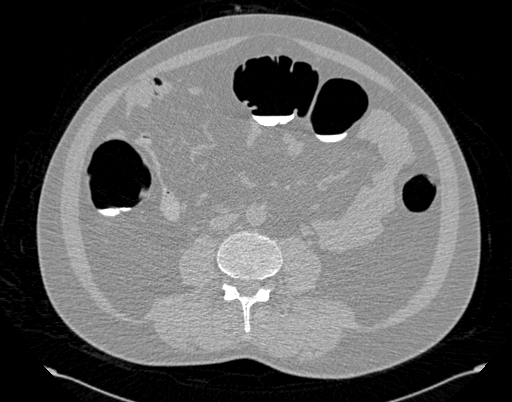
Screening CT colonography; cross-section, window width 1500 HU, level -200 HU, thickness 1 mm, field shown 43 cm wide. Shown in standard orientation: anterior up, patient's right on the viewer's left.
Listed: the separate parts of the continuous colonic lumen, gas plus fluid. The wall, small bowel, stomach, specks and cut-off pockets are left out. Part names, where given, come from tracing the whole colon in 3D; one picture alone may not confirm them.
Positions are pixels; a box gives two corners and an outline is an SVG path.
The fluid lies against the posterior wall of the bowel, so the patient is supine (face up).
Height: about 5 cm above the top of the iliac crests. Colon lumen: 4 pieces.
| Part | Side | Place | Width | Content |
| --- | --- | --- | --- | --- |
| ascending colon | on the patient's right | x1=88 y1=140 x2=150 y2=215 | 4.4 cm | about 5% fluid, tagged bright, near 920 HU, up to 8 mm deep, fluid at x1=99 y1=206 x2=129 y2=215 |
| transverse colon | near the midline | x1=234 y1=56 x2=317 y2=125 | 4.0 cm | about 10% fluid, contrast-tagged, about 1130 HU, up to 11 mm deep, fluid at x1=253 y1=113 x2=293 y2=125 |
| transverse colon | on the patient's left | x1=311 y1=79 x2=367 y2=141 | 3.9 cm | fluid fills about 5%, tagged (1020 HU), up to 9 mm deep, fluid at x1=317 y1=131 x2=345 y2=141 |
| descending colon | on the patient's left | x1=403 y1=175 x2=435 y2=211 | 2.5 cm | gas only |